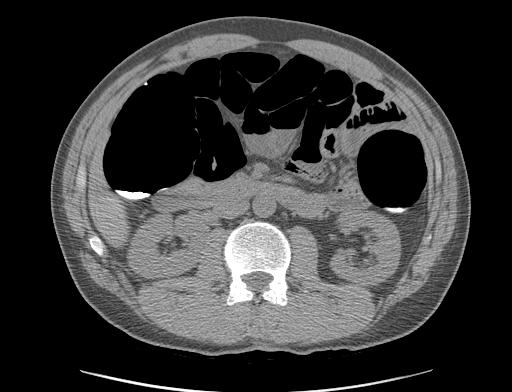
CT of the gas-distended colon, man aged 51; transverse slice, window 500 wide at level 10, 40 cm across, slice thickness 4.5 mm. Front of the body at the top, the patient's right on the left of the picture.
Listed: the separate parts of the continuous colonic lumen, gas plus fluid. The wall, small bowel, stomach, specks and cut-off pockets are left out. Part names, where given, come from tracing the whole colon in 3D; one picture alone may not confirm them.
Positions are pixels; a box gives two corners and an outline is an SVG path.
Patient supine (lying on the back): fluid settles along the posterior wall.
The slice lies about 8 cm above the iliac crests. Colon lumen: 2 pieces.
1. Ascending colon, on the patient's right: x1=104 y1=75 x2=199 y2=198; 5.3 cm wide; under 5% fluid, contrast-tagged, about 870 HU, up to 9 mm deep, fluid at x1=115 y1=188 x2=150 y2=198.
2. Descending colon, on the patient's left: x1=358 y1=131 x2=425 y2=203; 5.0 cm wide; gas only.